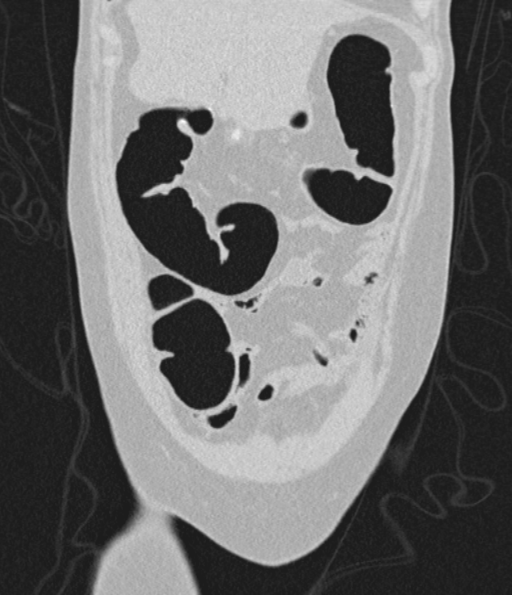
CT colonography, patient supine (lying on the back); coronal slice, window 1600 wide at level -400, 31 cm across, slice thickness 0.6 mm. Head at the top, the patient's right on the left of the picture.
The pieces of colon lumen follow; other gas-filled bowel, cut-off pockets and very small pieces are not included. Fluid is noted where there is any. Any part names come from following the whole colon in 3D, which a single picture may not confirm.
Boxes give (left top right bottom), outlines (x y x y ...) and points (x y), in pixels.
The open lumen of the colon shows in 5 places.
1. Transverse colon, on the patient's right: outline (161 109 207 110 212 120 205 132 198 133 184 115 176 118 175 126 190 139 191 149 186 158 179 160 181 172 176 172 170 182 146 189 140 194 142 198 167 196 175 188 185 190 191 207 203 219 208 238 216 243 221 265 230 252 221 234 236 226 233 222 218 224 223 209 235 204 259 205 274 218 275 249 263 274 244 291 227 295 172 270 146 249 128 222 118 191 117 165 128 138 140 128 141 117); 3.7 cm wide.
2. Cecum near the ascending colon, on the patient's right: (149 275 191 309); 1.7 cm wide.
3. Cecum, on the patient's right: (153 299 233 409); 3.8 cm wide.
4. Transverse colon, on the patient's left: (308 169 391 224); 2.6 cm wide.
5. Left colic (splenic) flexure running into the transverse colon, on the patient's left: (327 35 393 175); 3.5 cm wide.